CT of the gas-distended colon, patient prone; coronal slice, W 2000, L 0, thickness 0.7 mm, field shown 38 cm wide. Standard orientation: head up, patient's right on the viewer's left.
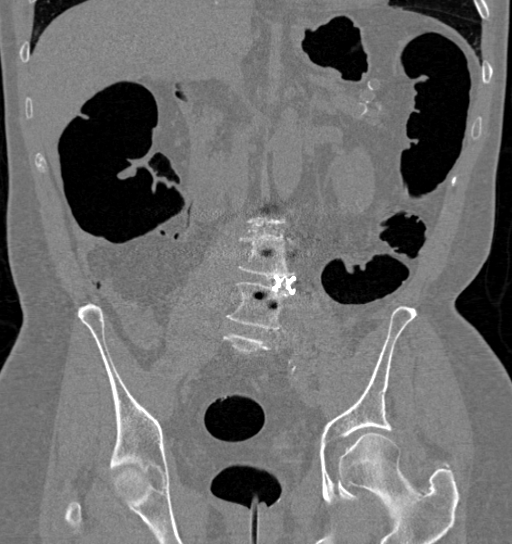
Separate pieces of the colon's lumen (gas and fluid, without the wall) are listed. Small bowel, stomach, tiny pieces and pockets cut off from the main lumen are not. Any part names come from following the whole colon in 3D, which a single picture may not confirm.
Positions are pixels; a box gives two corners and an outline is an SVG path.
5 separate pieces of colon lumen.
Cecum near the ascending colon, on the patient's right, at outline M119 83L139 85L151 94L156 124L150 129L147 151L139 158H126L129 165L116 177H134L138 168H145L152 178L153 194L160 182L167 189L173 187L183 202L176 213L143 234L115 242L79 225L66 197L58 148L64 130L74 118L90 117L81 111L83 105L98 92Z: 4.9 cm wide, no fluid. Rectosigmoid region, near the midline, at x1=205 y1=396 x2=263 y2=440: 3.2 cm wide, no fluid. Rectum, near the midline, at x1=211 y1=467 x2=280 y2=507: 2.6 cm wide, gas only. Descending colon, on the patient's left, at x1=322 y1=255 x2=408 y2=303: 2.7 cm wide, no fluid. Descending colon running into the left colic (splenic) flexure, on the patient's left, at x1=401 y1=33 x2=469 y2=196: 3.7 cm wide, gas only.